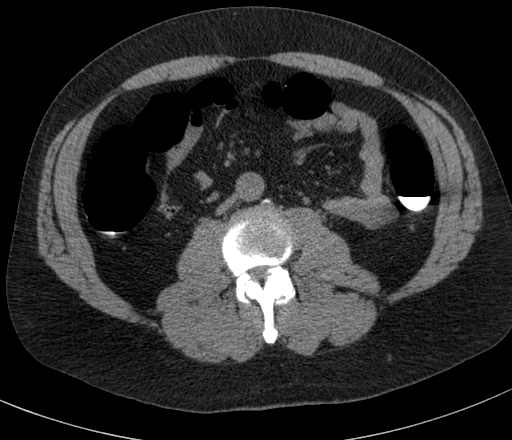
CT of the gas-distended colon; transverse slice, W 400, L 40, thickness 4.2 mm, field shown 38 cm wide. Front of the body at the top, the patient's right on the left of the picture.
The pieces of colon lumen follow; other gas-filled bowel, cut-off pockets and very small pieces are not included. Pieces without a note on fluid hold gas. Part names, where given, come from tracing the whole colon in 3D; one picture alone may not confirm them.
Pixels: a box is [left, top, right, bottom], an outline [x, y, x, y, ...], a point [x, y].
Patient supine (face up): fluid settles along the posterior wall.
Level: about 5 cm above the iliac crests. Colon lumen: 4 pieces.
1. Ascending colon, on the patient's right: [84, 131, 153, 235]; 3.6 cm wide; under 5% fluid, not tagged, about 30 HU, up to 5 mm deep, fluid at [98, 229, 122, 235].
2. Transverse colon, on the patient's right: [135, 94, 187, 146]; 3.2 cm wide.
3. Sigmoid colon, on the patient's left: [285, 75, 327, 116]; 2.9 cm wide.
4. Descending colon, on the patient's left: [388, 128, 431, 209]; 2.8 cm wide; fluid fills about 15%, tagged (840 HU), up to 13 mm deep, fluid at [399, 192, 428, 209].